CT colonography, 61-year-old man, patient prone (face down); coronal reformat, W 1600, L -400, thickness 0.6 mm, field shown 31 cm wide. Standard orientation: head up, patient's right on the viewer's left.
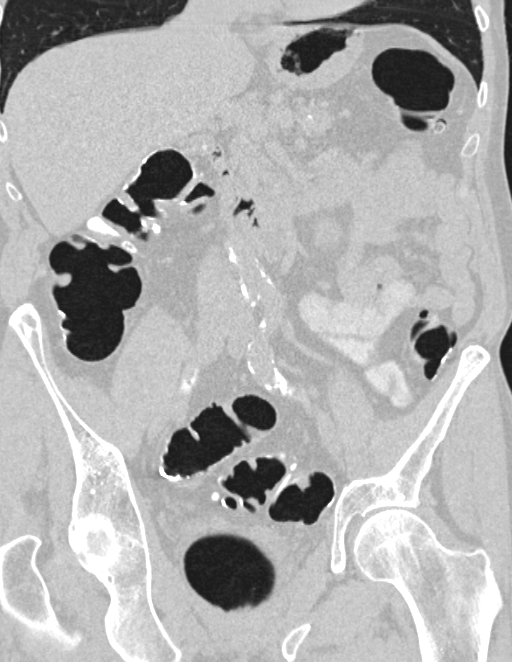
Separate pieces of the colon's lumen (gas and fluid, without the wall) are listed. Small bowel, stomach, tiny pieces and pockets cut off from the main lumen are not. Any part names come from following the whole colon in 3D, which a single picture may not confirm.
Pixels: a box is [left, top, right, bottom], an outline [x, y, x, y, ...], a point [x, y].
12 separate pieces of colon lumen.
1. Ascending colon, on the patient's right: outline [78, 234, 91, 236, 100, 249, 115, 246, 129, 254, 130, 261, 106, 266, 112, 272, 133, 267, 140, 281, 134, 303, 121, 310, 120, 339, 101, 359, 81, 359, 70, 351, 67, 342, 72, 332, 63, 326, 68, 317, 54, 295, 55, 287, 71, 283, 72, 274, 57, 273, 50, 254, 56, 244, 64, 241, 77, 251, 84, 249, 87, 243, 74, 238]; 3.6 cm wide; gas, with bright residue at its wall.
2. Ascending colon near the hepatic flexure, on the patient's right: [88, 218, 119, 235]; 0.8 cm wide; fluid-filled, almost no gas, tagged (750 HU).
3. Hepatic flexure running into the ascending colon, on the patient's right: outline [166, 150, 174, 150, 188, 162, 191, 176, 184, 186, 173, 197, 152, 197, 154, 215, 141, 214, 138, 218, 140, 225, 134, 232, 105, 217, 103, 211, 112, 200, 118, 201, 131, 213, 141, 212, 127, 190, 137, 181, 148, 158]; 2.6 cm wide; gas-filled; some tagged residue lies along the wall.
4. Sigmoid colon, on the patient's right: outline [213, 404, 217, 408, 219, 406, 242, 429, 248, 440, 241, 438, 240, 445, 234, 445, 229, 453, 204, 469, 194, 469, 190, 474, 178, 471, 174, 474, 166, 473, 168, 467, 164, 456, 169, 451, 174, 434, 187, 429, 194, 440, 199, 441, 200, 436, 191, 423, 202, 411, 212, 408]; 2.3 cm wide; gas-filled; some tagged residue lies along the wall.
5. Rectum: [185, 537, 272, 610]; 4.1 cm wide; gas-filled, no fluid.
6. Hepatic flexure, near the midline: [186, 183, 213, 200]; 0.7 cm wide; gas-filled, no fluid.
7. Sigmoid colon, near the midline: outline [257, 459, 275, 459, 284, 467, 284, 473, 273, 486, 263, 490, 263, 503, 260, 503, 254, 496, 243, 498, 240, 494, 230, 491, 224, 484, 228, 477, 233, 478, 234, 467, 242, 461, 246, 462, 251, 470, 256, 470, 258, 466]; 1.7 cm wide; gas only.
8. Sigmoid colon, near the midline: [233, 396, 275, 428]; 1.7 cm wide; gas only.
9. Sigmoid colon, near the midline: outline [316, 472, 325, 475, 330, 480, 333, 494, 328, 503, 320, 510, 315, 521, 309, 524, 304, 522, 302, 517, 297, 521, 274, 519, 269, 510, 276, 503, 281, 492, 289, 485, 296, 485, 301, 492, 304, 492, 311, 486, 311, 477]; 1.8 cm wide; gas, with bright residue at its wall.
10. Splenic flexure, on the patient's left: [372, 48, 453, 110]; 3.4 cm wide; gas-filled, no fluid.
11. Descending colon near the splenic flexure, on the patient's left: [403, 116, 425, 129]; 0.6 cm wide; gas-filled, no fluid.
12. Junction of the sigmoid and descending colon, on the patient's left: outline [439, 327, 443, 327, 450, 340, 454, 333, 455, 341, 452, 346, 449, 345, 443, 356, 440, 358, 434, 374, 429, 379, 425, 374, 425, 365, 430, 360, 427, 357, 423, 357, 417, 351, 415, 345, 422, 333, 427, 332, 428, 330, 438, 329]; 1.7 cm wide; gas-filled, no fluid.